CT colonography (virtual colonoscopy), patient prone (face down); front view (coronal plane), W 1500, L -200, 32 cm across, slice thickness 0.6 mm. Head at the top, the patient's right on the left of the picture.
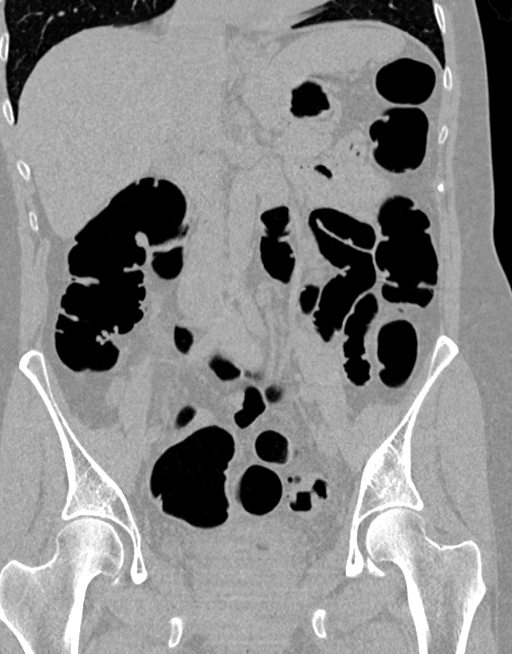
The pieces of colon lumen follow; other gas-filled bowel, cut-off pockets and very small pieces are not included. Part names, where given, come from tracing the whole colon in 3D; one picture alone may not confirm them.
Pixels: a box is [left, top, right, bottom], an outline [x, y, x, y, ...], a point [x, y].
12 separate pieces of colon lumen.
Hepatic flexure running into the ascending colon, on the patient's right, at outline [145, 178, 153, 179, 154, 188, 166, 180, 181, 193, 179, 232, 150, 245, 146, 233, 139, 229, 133, 235, 144, 260, 122, 270, 142, 273, 141, 318, 126, 332, 114, 324, 113, 332, 101, 329, 95, 335, 100, 346, 110, 342, 118, 351, 108, 369, 74, 370, 56, 347, 56, 333, 64, 333, 56, 327, 59, 315, 79, 320, 61, 305, 62, 297, 73, 283, 89, 287, 100, 280, 71, 273, 69, 253, 76, 235, 118, 193]: 3.4 cm wide, filled with gas. Cecum, on the patient's right, at [151, 426, 233, 526]: 4.1 cm wide, gas-filled, no fluid. Transverse colon running into the hepatic flexure, on the patient's right, at [152, 247, 181, 278]: 1.6 cm wide, gas only. Cecum, on the patient's right, at [178, 408, 193, 424]: 0.7 cm wide, gas only. Sigmoid colon, near the midline, at [240, 466, 281, 513]: 2.5 cm wide, gas-filled, no fluid. Sigmoid colon, near the midline, at [256, 431, 286, 461]: 1.8 cm wide, no fluid. Sigmoid colon, on the patient's left, at [291, 493, 310, 510]: 0.8 cm wide, gas only. Sigmoid colon, on the patient's left, at [313, 480, 325, 497]: 0.6 cm wide, gas-filled, no fluid. Transverse colon near the left colic (splenic) flexure, on the patient's left, at [370, 109, 427, 172]: 2.9 cm wide, filled with gas. Left colic (splenic) flexure, on the patient's left, at [376, 59, 434, 103]: 2.8 cm wide, gas only. Transverse colon, on the patient's left, at [376, 197, 437, 306]: 3.1 cm wide, no fluid. Junction of the sigmoid and descending colon, on the patient's left, at [378, 321, 416, 386]: 2.4 cm wide, gas-filled, no fluid.